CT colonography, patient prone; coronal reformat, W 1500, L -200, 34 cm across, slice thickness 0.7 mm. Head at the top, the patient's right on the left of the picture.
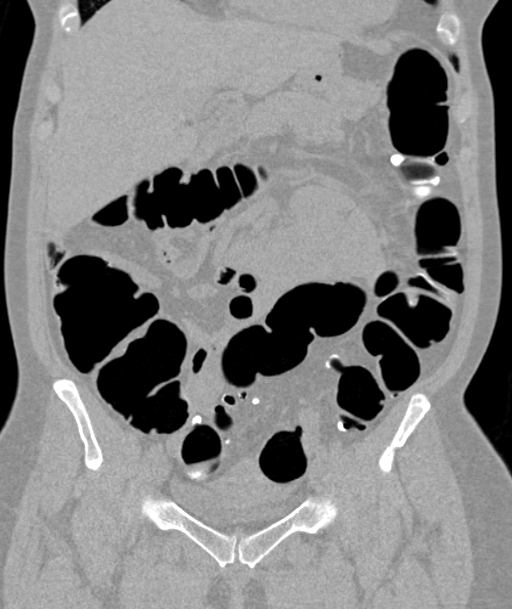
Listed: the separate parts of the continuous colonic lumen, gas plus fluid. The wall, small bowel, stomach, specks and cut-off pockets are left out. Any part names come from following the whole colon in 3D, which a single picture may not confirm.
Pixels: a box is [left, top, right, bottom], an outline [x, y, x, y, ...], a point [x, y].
Colon lumen: 17 pieces.
1. Upper cecum or lowest ascending colon, on the patient's right: outline [79, 255, 95, 256, 110, 269, 124, 272, 137, 287, 132, 294, 134, 299, 150, 293, 158, 305, 153, 315, 132, 328, 86, 372, 80, 371, 70, 359, 61, 316, 54, 305, 56, 295, 69, 287, 60, 280, 60, 269, 67, 260]; 4.8 cm wide; gas only.
2. Cecum, on the patient's right: outline [157, 320, 172, 323, 185, 339, 179, 371, 155, 384, 145, 396, 153, 396, 177, 380, 178, 398, 185, 402, 187, 416, 169, 433, 158, 432, 156, 427, 148, 432, 135, 427, 131, 423, 133, 416, 125, 417, 115, 409, 101, 394, 97, 382, 100, 370, 123, 356, 129, 344, 143, 338]; 3.3 cm wide; gas-filled, no fluid.
3. Transverse colon running into the hepatic flexure, on the patient's right: [135, 167, 240, 229]; 2.6 cm wide; gas only.
4. Sigmoid colon, on the patient's right: [182, 425, 220, 462]; 2.1 cm wide; gas only.
5. Sigmoid colon, near the midline: [215, 406, 229, 427]; 0.8 cm wide; gas-filled, no fluid.
6. Sigmoid colon, on the patient's left: outline [340, 282, 360, 289, 364, 295, 353, 325, 332, 336, 321, 336, 310, 326, 308, 331, 313, 337, 296, 365, 274, 375, 257, 371, 253, 381, 245, 386, 229, 381, 223, 369, 223, 355, 236, 334, 252, 326, 261, 326, 271, 333, 267, 316, 277, 301, 294, 288, 310, 283, 334, 286]; 3.2 cm wide; gas only.
7. Transverse colon, near the midline: outline [236, 165, 242, 165, 243, 167, 249, 170, 254, 176, 254, 187, 251, 192, 246, 196, 244, 195, 236, 174]; 1.0 cm wide; filled with gas.
8. Sigmoid colon, near the midline: [260, 427, 305, 482]; 2.8 cm wide; gas-filled, no fluid.
9. Junction of the sigmoid and descending colon, on the patient's left: outline [333, 362, 338, 362, 342, 367, 362, 367, 374, 379, 383, 399, 378, 401, 381, 409, 369, 420, 354, 415, 339, 405, 337, 399, 339, 382, 343, 373, 333, 365]; 2.6 cm wide; gas only.
10. Sigmoid colon near the descending colon, on the patient's left: [344, 417, 364, 429]; 0.4 cm wide; gas-filled, no fluid.
11. Sigmoid colon, on the patient's left: outline [376, 321, 392, 329, 416, 356, 418, 375, 404, 389, 387, 387, 380, 364, 383, 355, 370, 353, 364, 343, 365, 327]; 2.5 cm wide; gas only.
12. Transverse colon, on the patient's left: [375, 272, 397, 296]; 1.2 cm wide; no fluid.
13. Transverse colon, on the patient's left: outline [398, 293, 404, 295, 406, 304, 411, 309, 416, 307, 420, 295, 423, 295, 437, 301, 450, 311, 447, 331, 439, 341, 431, 338, 426, 347, 420, 347, 392, 320, 378, 313, 378, 306]; 2.5 cm wide; filled with gas.
14. Splenic flexure running into the transverse colon, on the patient's left: [388, 50, 447, 155]; 3.6 cm wide; filled with gas.
15. Transverse colon, on the patient's left: outline [396, 154, 400, 154, 405, 160, 429, 160, 435, 167, 434, 174, 439, 177, 436, 185, 430, 186, 428, 185, 428, 181, 414, 183, 404, 167, 401, 164, 396, 164, 394, 162, 394, 156]; 1.6 cm wide; part gas, part fluid.
16. Transverse colon, on the patient's left: [409, 277, 433, 290]; 0.6 cm wide; gas, with bright residue at its wall.
17. Transverse colon, on the patient's left: [416, 198, 462, 292]; 2.8 cm wide; almost all gas.